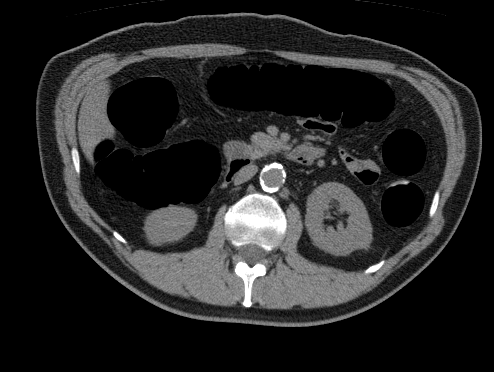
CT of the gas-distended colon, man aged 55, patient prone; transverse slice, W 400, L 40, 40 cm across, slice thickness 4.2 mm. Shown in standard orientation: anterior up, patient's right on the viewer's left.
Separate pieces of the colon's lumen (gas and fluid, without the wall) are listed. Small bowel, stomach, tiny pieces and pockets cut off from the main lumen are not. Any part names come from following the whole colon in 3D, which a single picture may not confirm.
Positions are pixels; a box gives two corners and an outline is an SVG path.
Height: about 10 cm above the top of the iliac crests. Colon lumen: 7 pieces.
1. Ascending colon, on the patient's right: x1=99 y1=146 x2=109 y2=156; 0.6 cm wide; gas-filled, no fluid.
2. Ascending colon, on the patient's right: outline M118 151H125L131 157L115 185H111L107 183L103 178L102 170L111 155Z; 1.5 cm wide; no fluid.
3. Transverse colon, on the patient's right: x1=109 y1=79 x2=175 y2=145; 4.4 cm wide; gas-filled, no fluid.
4. Ascending colon, on the patient's right: x1=118 y1=142 x2=218 y2=206; 4.1 cm wide; no fluid.
5. Transverse colon, on the patient's left: x1=211 y1=65 x2=392 y2=126; 3.5 cm wide; no fluid.
6. Descending colon near the left colic (splenic) flexure, on the patient's left: x1=383 y1=184 x2=422 y2=224; 3.0 cm wide; gas only.
7. Transverse colon, on the patient's left: x1=384 y1=130 x2=424 y2=174; 3.2 cm wide; no fluid.
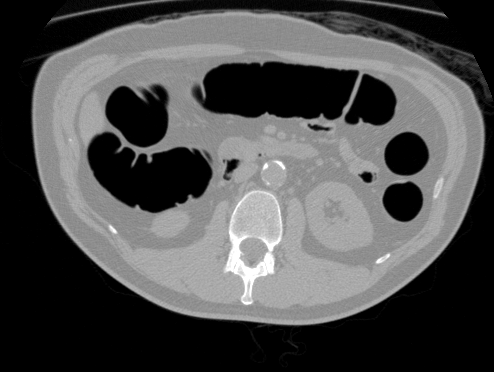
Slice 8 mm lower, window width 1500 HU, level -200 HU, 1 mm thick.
Colon lumen: 6 pieces.
1. Ascending colon, on the patient's right: outline M105 133L113 134L120 143L115 154L124 148L134 153L131 168L141 154L149 164L153 154L176 148H186L193 154L198 151L211 173L205 188L198 196L189 193L183 202L175 201L173 206L158 211L143 209L137 203L127 204L100 183L89 162L91 143Z; 3.9 cm wide; no fluid.
2. Transverse colon, on the patient's right: x1=106 y1=86 x2=167 y2=146; 3.5 cm wide; filled with gas.
3. Transverse colon, across the midline: x1=203 y1=62 x2=357 y2=118; 4.2 cm wide; gas only.
4. Transverse colon, on the patient's left: x1=345 y1=75 x2=395 y2=124; 3.1 cm wide; gas-filled, no fluid.
5. Descending colon, on the patient's left: x1=383 y1=182 x2=421 y2=220; 2.8 cm wide; gas only.
6. Transverse colon, on the patient's left: x1=385 y1=133 x2=427 y2=174; 3.2 cm wide; gas-filled, no fluid.
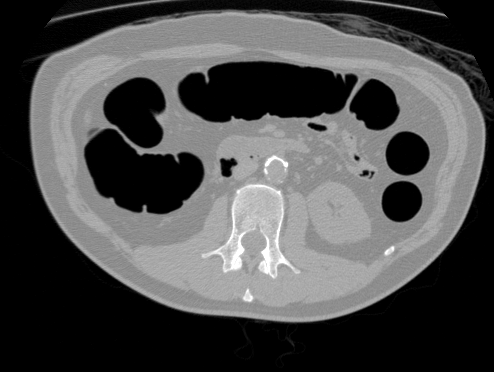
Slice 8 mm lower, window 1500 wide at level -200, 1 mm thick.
Colon lumen: 6 pieces.
1. Ascending colon, on the patient's right: outline M106 129L117 132L139 156L171 155L178 164L179 154L194 156L202 166L199 184L178 207L167 212L148 211L145 203L140 211L117 204L112 196L100 193L85 156L88 143Z; 4.2 cm wide; gas only.
2. Transverse colon, on the patient's right: x1=104 y1=78 x2=164 y2=147; 3.6 cm wide; gas-filled, no fluid.
3. Transverse colon, across the midline: x1=179 y1=62 x2=356 y2=121; 4.5 cm wide; gas-filled, no fluid.
4. Transverse colon, on the patient's left: x1=350 y1=79 x2=398 y2=129; 3.3 cm wide; filled with gas.
5. Descending colon, on the patient's left: x1=382 y1=182 x2=421 y2=220; 3.0 cm wide; gas-filled, no fluid.
6. Transverse colon, on the patient's left: x1=386 y1=132 x2=428 y2=174; 3.3 cm wide; no fluid.